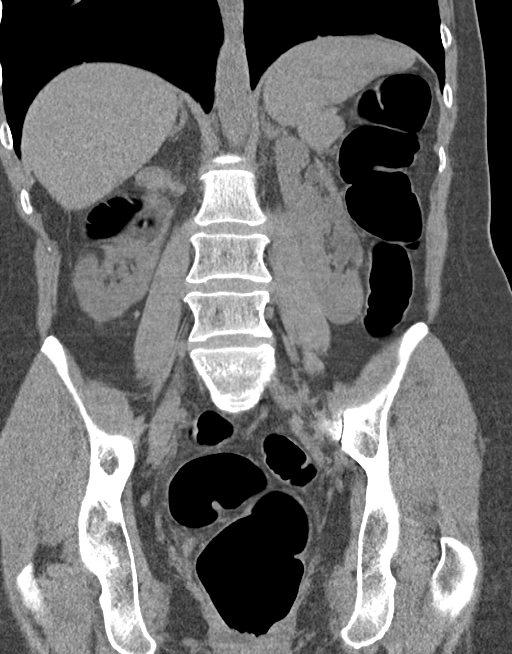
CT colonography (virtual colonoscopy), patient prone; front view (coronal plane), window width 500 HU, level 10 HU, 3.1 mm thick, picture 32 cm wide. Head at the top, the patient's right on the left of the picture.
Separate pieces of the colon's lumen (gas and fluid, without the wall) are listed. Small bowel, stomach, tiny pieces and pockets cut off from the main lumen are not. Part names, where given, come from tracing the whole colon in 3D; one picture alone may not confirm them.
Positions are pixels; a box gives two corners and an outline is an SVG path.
7 separate pieces of colon lumen.
Hepatic flexure, on the patient's right, at outline M103 206L107 207V214L109 216H115L118 219L115 227L110 229L109 231H98V229L95 228H99V225L93 222L92 220L94 212Z: 1.0 cm wide, no fluid. Sigmoid colon near the rectum, on the patient's right, at x1=170 y1=454 x2=261 y2=525: 2.9 cm wide, gas-filled, no fluid. Rectum, across the midline, at x1=197 y1=494 x2=305 y2=634: 5.6 cm wide, filled with gas. Sigmoid colon, near the midline, at outline M277 436L288 440L303 454L304 458L298 466L299 472L305 471L308 467L312 468L311 476L301 483H294L292 476L283 478L267 461L268 452L266 442L268 438H276Z: 1.9 cm wide, gas only. Transverse colon, on the patient's left, at x1=340 y1=128 x2=419 y2=240: 3.7 cm wide, filled with gas. Descending colon near the splenic flexure, on the patient's left, at x1=361 y1=76 x2=429 y2=130: 2.8 cm wide, gas-filled, no fluid. Descending colon, on the patient's left, at x1=366 y1=246 x2=410 y2=332: 2.5 cm wide, gas-filled, no fluid.